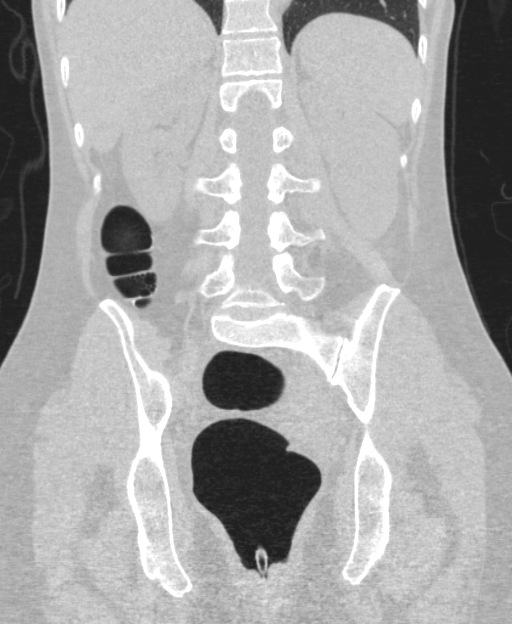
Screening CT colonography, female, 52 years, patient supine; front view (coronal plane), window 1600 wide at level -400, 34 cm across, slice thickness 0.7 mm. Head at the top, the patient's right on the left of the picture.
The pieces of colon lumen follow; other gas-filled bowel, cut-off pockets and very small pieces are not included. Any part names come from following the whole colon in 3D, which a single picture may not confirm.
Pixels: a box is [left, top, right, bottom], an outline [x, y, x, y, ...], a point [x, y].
The open lumen of the colon shows in 4 places.
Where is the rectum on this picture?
Across the midline, outline [239, 418, 280, 435, 286, 443, 284, 449, 313, 463, 320, 480, 294, 525, 286, 555, 268, 563, 267, 551, 258, 544, 253, 557, 256, 568, 245, 565, 226, 525, 194, 492, 192, 459, 196, 439, 214, 423], 6.4 cm wide, gas-filled, no fluid.
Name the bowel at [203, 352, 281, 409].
Sigmoid colon, 3.6 cm wide, no fluid.
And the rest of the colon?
Ascending colon, on the patient's right, [102, 207, 150, 274], 2.8 cm wide, gas only.
Upper cecum or lowest ascending colon, on the patient's right, [116, 274, 154, 296], 1.3 cm wide, gas-filled, no fluid.